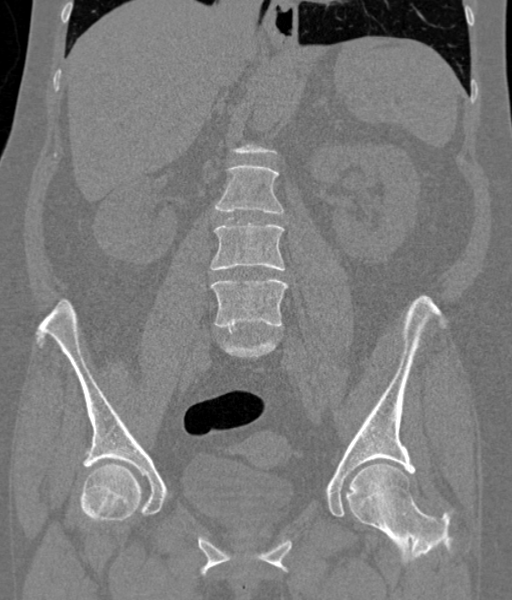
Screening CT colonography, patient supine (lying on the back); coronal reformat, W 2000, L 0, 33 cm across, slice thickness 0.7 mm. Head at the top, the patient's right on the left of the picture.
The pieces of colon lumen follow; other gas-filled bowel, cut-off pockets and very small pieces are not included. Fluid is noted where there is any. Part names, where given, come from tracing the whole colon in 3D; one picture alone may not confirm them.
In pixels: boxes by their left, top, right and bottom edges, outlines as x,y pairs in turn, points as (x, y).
Colon lumen: one piece.
1. Sigmoid colon, near the midline: (l=185, t=391, r=262, b=433); 2.2 cm wide.